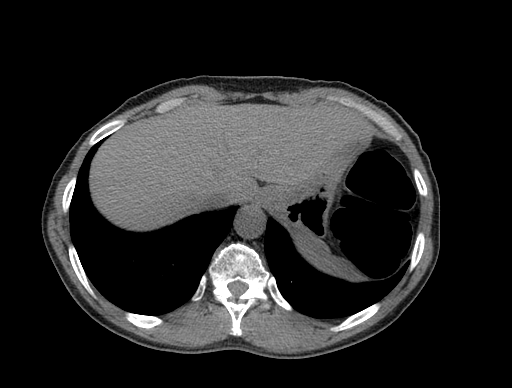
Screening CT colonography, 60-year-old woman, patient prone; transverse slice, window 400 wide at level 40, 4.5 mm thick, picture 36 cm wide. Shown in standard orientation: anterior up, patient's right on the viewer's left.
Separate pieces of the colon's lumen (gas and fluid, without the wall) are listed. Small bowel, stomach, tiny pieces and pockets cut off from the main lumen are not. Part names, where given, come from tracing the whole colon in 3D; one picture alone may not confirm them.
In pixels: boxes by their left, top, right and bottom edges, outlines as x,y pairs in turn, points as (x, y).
Height: about 18 cm above the iliac crests. The open lumen of the colon shows in 2 places.
1. Loop of colon, on the patient's left: (l=332, t=197, r=410, b=276); 4.1 cm wide; no fluid.
2. Loop of colon, on the patient's left: (l=348, t=152, r=414, b=207); 3.1 cm wide; filled with gas.